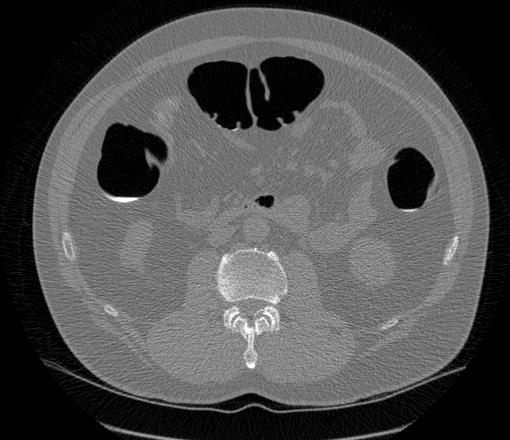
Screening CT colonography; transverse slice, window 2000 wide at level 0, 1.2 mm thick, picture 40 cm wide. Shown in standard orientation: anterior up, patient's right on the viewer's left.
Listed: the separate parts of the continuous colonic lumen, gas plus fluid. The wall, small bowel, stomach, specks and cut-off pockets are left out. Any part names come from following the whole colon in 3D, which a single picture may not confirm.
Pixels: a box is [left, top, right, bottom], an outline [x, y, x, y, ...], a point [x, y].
Position: supine (lying on the back), as the fluid layers on the posterior side.
The slice lies about 7 cm above the top of the iliac crests. The open lumen of the colon shows in 4 places.
Ascending colon, on the patient's right, at [98, 124, 166, 201]: 3.9 cm wide, 5% of it is fluid, tagged (1050 HU), up to 8 mm deep, fluid at [106, 192, 138, 201]. Transverse colon, near the midline, at [188, 61, 251, 128]: 3.9 cm wide, gas only. Transverse colon, near the midline, at [250, 57, 323, 129]: 3.8 cm wide, no fluid. Descending colon, on the patient's left, at [388, 148, 433, 208]: 3.2 cm wide, gas-filled; some tagged residue lies along the wall.